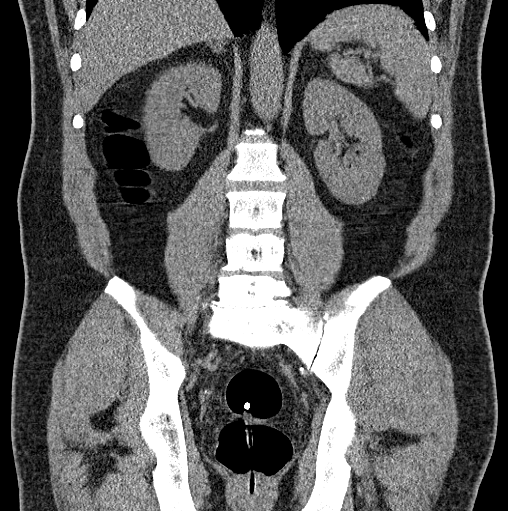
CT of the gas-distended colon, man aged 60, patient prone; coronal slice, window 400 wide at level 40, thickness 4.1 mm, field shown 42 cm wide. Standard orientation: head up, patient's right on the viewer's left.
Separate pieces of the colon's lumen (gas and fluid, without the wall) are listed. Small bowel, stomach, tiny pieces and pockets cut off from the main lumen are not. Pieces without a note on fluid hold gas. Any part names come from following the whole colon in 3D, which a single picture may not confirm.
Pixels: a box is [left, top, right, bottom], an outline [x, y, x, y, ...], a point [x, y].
The open lumen of the colon shows in 7 places.
Ascending colon near the hepatic flexure, on the patient's right, at [104, 114, 129, 127]: 0.8 cm wide. Ascending colon near the hepatic flexure, on the patient's right, at [104, 135, 146, 166]: 2.5 cm wide. Ascending colon, on the patient's right, at [117, 171, 146, 184]: 1.1 cm wide. Ascending colon, on the patient's right, at [126, 189, 144, 199]: 0.8 cm wide. Rectum, near the midline, at [217, 424, 250, 471]: 2.3 cm wide, gas-filled; some tagged residue lies along the wall. Rectum, near the midline, at [227, 371, 280, 416]: 2.5 cm wide, gas, with bright residue at its wall. Rectum, near the midline, at [253, 426, 291, 473]: 2.9 cm wide.